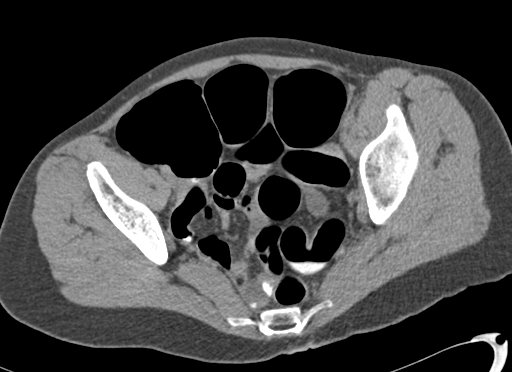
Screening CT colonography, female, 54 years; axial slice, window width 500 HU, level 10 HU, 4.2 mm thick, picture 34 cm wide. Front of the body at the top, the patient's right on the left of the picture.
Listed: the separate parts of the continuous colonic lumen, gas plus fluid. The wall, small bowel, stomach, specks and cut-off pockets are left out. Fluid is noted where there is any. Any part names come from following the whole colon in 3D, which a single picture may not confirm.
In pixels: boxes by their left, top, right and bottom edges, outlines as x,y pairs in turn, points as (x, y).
Patient supine (face up): fluid settles along the posterior wall.
The slice lies about 11 cm below the top of the iliac crests. The open lumen of the colon shows in 8 places.
Cecum, on the patient's right, at outline (184,81,199,88,198,95,216,131,220,149,215,166,196,182,183,180,167,162,140,159,121,144,117,133,121,119,136,105): 4.8 cm wide, under 5% fluid, untagged (50 HU), up to 5 mm deep, fluid at (l=180, t=175, r=206, b=182). Transverse colon, near the midline, at (l=205, t=66, r=266, b=142): 3.7 cm wide. Transverse colon, near the midline, at outline (268,127,270,127,273,131,279,142,279,151,266,161,253,161,248,156,243,156,241,154,242,150,252,143): 1.6 cm wide. Sigmoid colon, near the midline, at (l=260, t=177, r=298, b=217): 2.4 cm wide. Transverse colon, on the patient's left, at (l=274, t=70, r=344, b=146): 4.3 cm wide. Rectosigmoid region at (l=277, t=283, r=303, b=302): 1.3 cm wide. Sigmoid colon, on the patient's left, at outline (331,222,337,222,342,228,342,236,336,247,319,270,310,274,300,273,291,264,283,250,284,235,292,229,300,231,304,238,303,250,309,255,313,252,319,232): 1.4 cm wide, 25% of it is fluid, contrast-tagged, about 250 HU, up to 11 mm deep, fluid at (l=289, t=259, r=327, b=274). Sigmoid colon, on the patient's left, at (l=285, t=152, r=347, b=185): 1.9 cm wide.